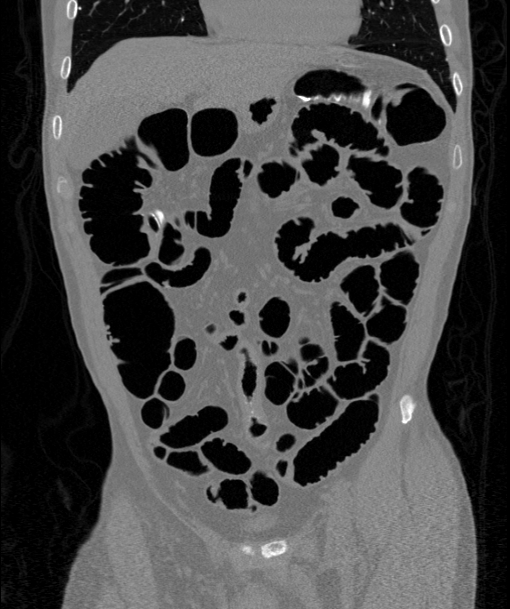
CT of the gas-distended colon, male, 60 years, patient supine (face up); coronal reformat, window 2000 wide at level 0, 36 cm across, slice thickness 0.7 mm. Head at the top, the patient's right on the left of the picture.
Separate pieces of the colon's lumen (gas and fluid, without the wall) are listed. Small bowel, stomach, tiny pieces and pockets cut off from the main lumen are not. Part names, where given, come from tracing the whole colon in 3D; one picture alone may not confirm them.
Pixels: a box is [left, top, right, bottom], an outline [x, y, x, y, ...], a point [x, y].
11 separate pieces of colon lumen.
1. Transverse colon, on the patient's right: [79, 140, 151, 265]; 3.2 cm wide; gas only.
2. Cecum near the ascending colon, on the patient's right: outline [122, 268, 137, 268, 140, 273, 124, 277, 119, 280, 119, 283, 116, 283, 108, 287, 104, 291, 101, 291, 101, 288, 116, 283, 115, 281, 103, 282, 102, 281, 104, 276, 114, 269]; 0.9 cm wide; no fluid.
3. Cecum, on the patient's right: [103, 282, 173, 397]; 4.3 cm wide; gas-filled, no fluid.
4. Transverse colon near the hepatic flexure, on the patient's right: [138, 108, 188, 170]; 2.6 cm wide; filled with gas.
5. Transverse colon, on the patient's right: [150, 210, 165, 230]; 0.8 cm wide; fluid fills about 70%, tagged bright, near 690 HU, fluid at [151, 210, 165, 222].
6. Sigmoid colon, near the midline: [242, 362, 255, 395]; 0.8 cm wide; no fluid.
7. Sigmoid colon, near the midline: [251, 419, 265, 435]; 0.8 cm wide; filled with gas.
8. Transverse colon, on the patient's left: [294, 70, 363, 96]; 1.7 cm wide; gas, with bright residue at its wall.
9. Sigmoid colon near the descending colon, on the patient's left: outline [373, 395, 376, 397, 377, 419, 373, 423, 374, 430, 368, 433, 364, 443, 361, 442, 355, 452, 345, 455, 342, 460, 336, 460, 334, 467, 328, 468, 325, 476, 319, 475, 317, 481, 303, 485, 296, 481, 294, 460, 299, 451, 314, 437, 319, 437, 351, 403, 372, 401, 370, 397]; 2.5 cm wide; gas only.
10. Transverse colon near the left colic (splenic) flexure, on the patient's left: [372, 98, 381, 117]; 0.6 cm wide; gas-filled, no fluid.
11. Transverse colon near the left colic (splenic) flexure, on the patient's left: [387, 88, 445, 145]; 3.1 cm wide; gas only.